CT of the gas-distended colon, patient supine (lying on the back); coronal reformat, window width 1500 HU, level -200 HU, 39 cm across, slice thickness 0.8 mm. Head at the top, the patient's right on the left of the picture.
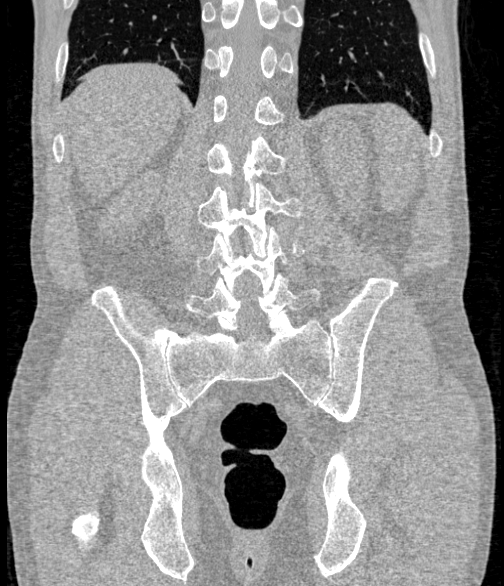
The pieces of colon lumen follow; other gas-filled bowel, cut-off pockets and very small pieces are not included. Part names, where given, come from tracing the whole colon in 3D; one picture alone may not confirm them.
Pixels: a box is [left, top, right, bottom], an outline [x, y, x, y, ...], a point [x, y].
Colon lumen: one piece.
1. Colonic loop, near the midline: [221, 403, 285, 528]; 4.2 cm wide; no fluid.